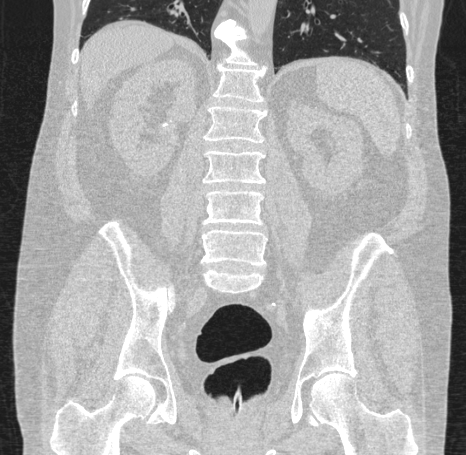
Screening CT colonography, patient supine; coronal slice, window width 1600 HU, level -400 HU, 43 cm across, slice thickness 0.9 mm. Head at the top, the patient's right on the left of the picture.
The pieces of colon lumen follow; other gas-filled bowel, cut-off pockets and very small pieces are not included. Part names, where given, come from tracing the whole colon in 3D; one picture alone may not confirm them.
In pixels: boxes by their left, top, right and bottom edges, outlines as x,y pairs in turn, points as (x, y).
The open lumen of the colon shows in 2 places.
Rectum near the sigmoid colon, near the midline, at (l=196, t=305, r=270, b=362): 4.5 cm wide, no fluid. Rectum, near the midline, at (l=205, t=357, r=270, b=399): 3.0 cm wide, gas, with bright residue at its wall.